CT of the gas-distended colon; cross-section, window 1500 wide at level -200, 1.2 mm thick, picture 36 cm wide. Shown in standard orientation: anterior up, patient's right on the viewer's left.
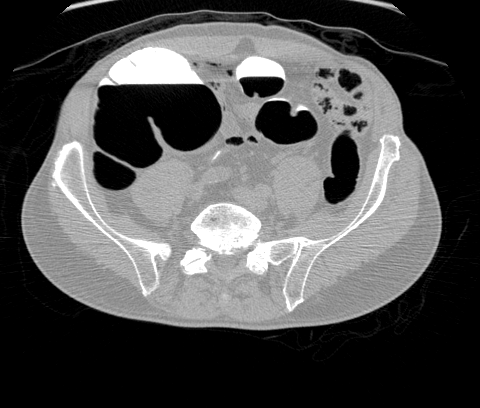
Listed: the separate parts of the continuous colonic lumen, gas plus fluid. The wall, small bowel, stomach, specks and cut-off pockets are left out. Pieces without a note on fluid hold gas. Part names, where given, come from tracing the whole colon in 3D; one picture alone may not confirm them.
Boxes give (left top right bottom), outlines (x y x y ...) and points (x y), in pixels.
Patient prone (lying on the front): fluid settles along the front wall.
Height: about 4 cm below the iliac crests. Colon lumen: 5 pieces.
1. Stretch from the ascending colon to the cecum, on the patient's right: (94 51 220 167); 4.9 cm wide; fluid fills about 25%, tagged (1100 HU), up to 27 mm deep, fluid at (99 51 202 86).
2. Ascending colon, on the patient's right: outline (96 152 99 152 131 170 134 173 133 180 128 185 119 189 103 186 97 180 94 171 94 154); 2.0 cm wide.
3. Sigmoid colon, near the midline: (238 62 284 96); 2.4 cm wide; 55% of it is fluid, contrast-tagged, about 1070 HU, up to 14 mm deep, fluid at (238 62 284 80).
4. Sigmoid colon, on the patient's left: (256 98 316 143); 2.4 cm wide; a little fluid, tagged bright, near 760 HU, up to 4 mm deep, fluid at (297 106 307 111).
5. Junction of the sigmoid and descending colon, on the patient's left: (324 135 358 203); 2.0 cm wide.
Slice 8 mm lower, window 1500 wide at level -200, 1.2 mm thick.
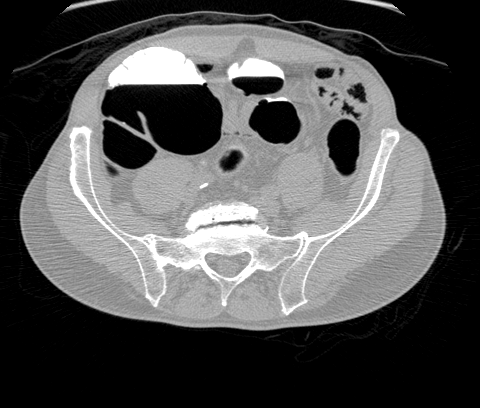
Colon lumen: 6 pieces.
1. Cecum near the ascending colon, on the patient's right: (102 51 221 154); 5.3 cm wide; fluid fills about 30%, tagged bright, near 1080 HU, up to 29 mm deep, fluid at (108 51 204 89).
2. Ascending colon, on the patient's right: outline (104 121 114 123 147 142 155 150 151 158 134 168 125 167 112 160 104 151); 2.4 cm wide.
3. Rectosigmoid region, near the midline: (222 152 238 169); 0.7 cm wide.
4. Sigmoid colon, near the midline: (230 60 283 95); 2.5 cm wide; fluid fills about 55%, tagged bright, near 1010 HU, up to 16 mm deep, fluid at (230 60 283 80).
5. Sigmoid colon, on the patient's left: (249 98 299 142); 3.1 cm wide.
6. Sigmoid colon near the descending colon, on the patient's left: (328 120 359 174); 2.3 cm wide.
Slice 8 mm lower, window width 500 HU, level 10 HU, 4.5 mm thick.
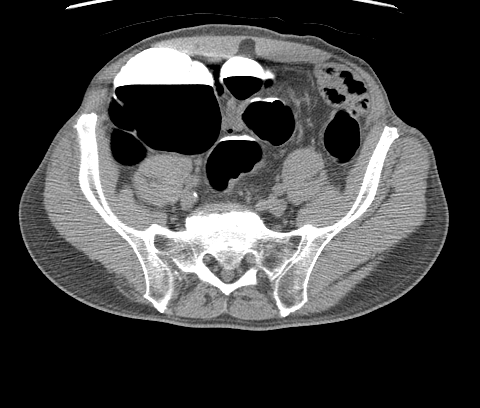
7 separate pieces of colon lumen.
1. Ascending colon near the cecum, on the patient's right: outline (113 103 119 107 123 113 130 129 123 128 114 122 111 116 110 109 111 104); 0.9 cm wide.
2. Ascending colon, on the patient's right: (113 132 143 162); 1.8 cm wide.
3. Cecum near the ascending colon, on the patient's right: (116 52 220 153); 6.2 cm wide; about 35% fluid, tagged (1090 HU), up to 27 mm deep, fluid at (116 52 211 87).
4. Sigmoid colon near the rectum, near the midline: (207 137 258 187); 2.6 cm wide; gas-filled; some tagged residue lies along the wall.
5. Sigmoid colon, near the midline: (223 57 268 98); 2.6 cm wide; about 60% fluid, tagged bright, near 1080 HU, up to 18 mm deep, fluid at (223 57 268 80).
6. Sigmoid colon, on the patient's left: (245 98 292 144); 2.8 cm wide; a little fluid, contrast-tagged, about 770 HU, up to 4 mm deep, fluid at (263 98 275 103).
7. Sigmoid colon near the descending colon, on the patient's left: (325 113 358 158); 2.5 cm wide.